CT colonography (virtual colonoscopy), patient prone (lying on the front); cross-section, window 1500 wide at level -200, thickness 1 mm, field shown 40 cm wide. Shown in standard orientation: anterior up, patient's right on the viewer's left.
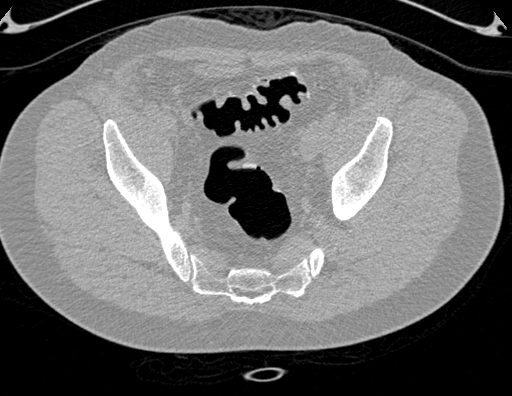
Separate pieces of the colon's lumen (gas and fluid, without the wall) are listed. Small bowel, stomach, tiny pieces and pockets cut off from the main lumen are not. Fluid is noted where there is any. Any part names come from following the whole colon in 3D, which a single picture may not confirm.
Boxes give (left top right bottom), outlines (x y x y ...) and points (x y), in pixels.
Height: about 10 cm below the top of the iliac crests. The open lumen of the colon shows in 2 places.
1. Sigmoid colon, across the midline: outline (287 77 294 77 305 90 296 92 299 102 288 93 278 99 288 111 285 121 272 114 271 125 262 116 263 128 255 124 253 130 245 130 236 119 234 130 224 135 204 123 202 105 213 101 220 109 228 98 236 98 248 111 251 103 247 97 251 95 265 106 268 100 257 88 268 88 270 81); 1.8 cm wide; gas-filled; some tagged residue lies along the wall.
2. Sigmoid colon near the rectum, near the midline: outline (224 147 237 148 243 153 241 157 227 161 225 165 230 170 238 171 240 165 254 164 256 170 259 167 268 176 271 189 283 195 290 221 279 235 267 238 248 234 229 212 230 205 237 199 234 195 225 202 217 202 206 195 204 188 211 157); 3.7 cm wide; under 5% fluid, tagged (260 HU), up to 5 mm deep, fluid at (240 164 255 170).